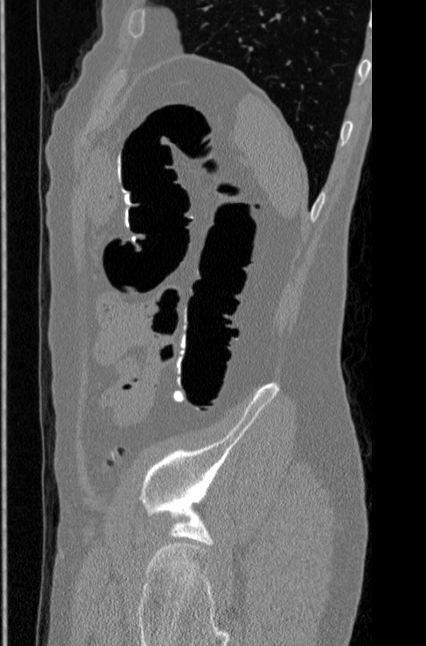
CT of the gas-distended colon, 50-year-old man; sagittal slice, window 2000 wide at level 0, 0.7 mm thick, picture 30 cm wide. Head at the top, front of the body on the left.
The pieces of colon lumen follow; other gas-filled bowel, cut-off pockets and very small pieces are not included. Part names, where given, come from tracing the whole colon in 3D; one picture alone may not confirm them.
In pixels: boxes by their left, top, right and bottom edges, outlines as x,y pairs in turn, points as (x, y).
Patient prone (lying on the front): fluid settles along the front wall.
The plane lies 11 cm left of the midline. The open lumen of the colon shows in 3 places.
1. Colon: outline (170,105,194,108,210,129,199,143,208,141,203,149,207,151,194,157,168,136,159,137,159,143,169,148,172,162,163,167,174,171,176,179,172,182,188,197,188,208,182,213,191,220,184,226,188,242,182,259,155,286,141,292,132,285,123,285,121,290,111,283,105,270,105,248,118,239,119,246,130,242,139,253,143,249,136,241,147,235,131,230,129,211,141,204,132,202,132,191,118,181,117,158,134,130,150,114); 3.3 cm wide; a little fluid, contrast-tagged, about 490 HU, up to 4 mm deep, fluid at (l=117, t=155, r=122, b=182).
2. Colon: outline (234,203,247,204,255,224,250,262,240,268,245,279,240,291,233,295,238,304,231,314,221,314,231,322,225,323,225,327,236,329,237,336,231,335,227,343,230,355,216,396,209,400,211,404,176,400,174,393,181,389,176,363,185,323,184,308,194,294,193,284,202,278,201,255,215,224,216,212,220,206); 3.3 cm wide; fluid fills about 5%, tagged (550 HU), fluid at (l=176, t=307, r=188, b=387) and (l=174, t=389, r=187, b=400).
3. Colon: (l=218, t=185, r=237, b=194); 0.5 cm wide; no fluid.